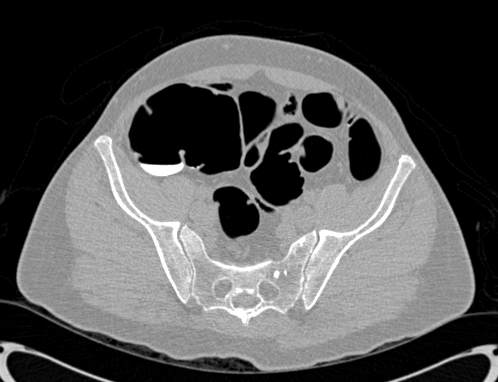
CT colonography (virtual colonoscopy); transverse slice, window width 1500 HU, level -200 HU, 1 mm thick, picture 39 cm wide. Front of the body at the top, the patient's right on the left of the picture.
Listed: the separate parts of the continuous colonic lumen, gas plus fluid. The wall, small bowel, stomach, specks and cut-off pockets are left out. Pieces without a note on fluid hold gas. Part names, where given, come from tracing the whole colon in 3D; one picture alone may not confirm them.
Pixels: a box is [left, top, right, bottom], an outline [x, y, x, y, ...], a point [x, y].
The fluid lies against the back wall of the bowel, so the patient is supine (face up).
Level: about 7 cm below the top of the iliac crests. Colon lumen: 7 pieces.
1. Loop of colon, on the patient's right: [129, 84, 240, 175]; 5.0 cm wide; fluid fills about 5%, tagged bright, near 880 HU, up to 11 mm deep, fluid at [140, 162, 183, 175].
2. Loop of colon, near the midline: [213, 187, 258, 237]; 2.6 cm wide.
3. Loop of colon, near the midline: [239, 92, 275, 143]; 2.5 cm wide.
4. Loop of colon, near the midline: outline [295, 123, 301, 127, 302, 134, 296, 142, 281, 149, 277, 154, 289, 153, 287, 162, 296, 164, 299, 176, 303, 179, 301, 192, 286, 203, 277, 205, 262, 196, 250, 177, 252, 171, 263, 161, 272, 131]; 3.3 cm wide.
5. Loop of colon, on the patient's left: [300, 136, 332, 171]; 2.0 cm wide.
6. Loop of colon, on the patient's left: [302, 93, 340, 126]; 2.5 cm wide.
7. Loop of colon, on the patient's left: [349, 119, 380, 179]; 2.4 cm wide.